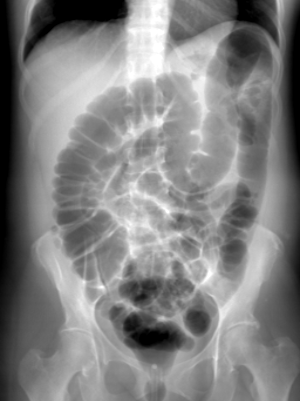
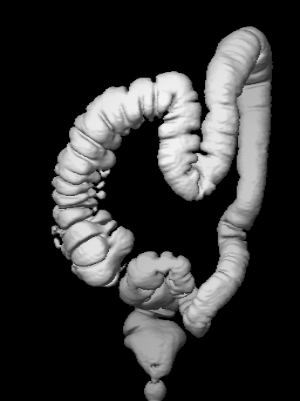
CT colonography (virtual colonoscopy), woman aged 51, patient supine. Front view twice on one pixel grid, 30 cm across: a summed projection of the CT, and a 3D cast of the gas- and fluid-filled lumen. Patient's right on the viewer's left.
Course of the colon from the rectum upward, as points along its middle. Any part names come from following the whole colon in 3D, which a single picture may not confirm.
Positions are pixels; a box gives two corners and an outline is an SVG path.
Rectum: (x=159, y=393) -> (x=164, y=359) -> (x=150, y=335) -> (x=144, y=324).
Rectosigmoid region: (x=144, y=324) -> (x=166, y=300) -> (x=145, y=296).
Sigmoid colon: (x=145, y=296) -> (x=134, y=284) -> (x=159, y=264) -> (x=182, y=282) -> (x=188, y=291) -> (x=197, y=318) -> (x=194, y=321) -> (x=212, y=292) -> (x=227, y=282).
Junction of the sigmoid and descending colon: (x=227, y=282) -> (x=236, y=254) -> (x=228, y=229) -> (x=237, y=216).
Descending colon: (x=237, y=216) -> (x=251, y=189) -> (x=253, y=152) -> (x=256, y=116) -> (x=250, y=81) -> (x=253, y=59).
Splenic flexure: (x=253, y=59) -> (x=238, y=46) -> (x=232, y=67).
Transverse colon: (x=232, y=67) -> (x=222, y=96) -> (x=220, y=135) -> (x=211, y=172) -> (x=186, y=187) -> (x=176, y=152) -> (x=184, y=113) -> (x=161, y=94).
Hepatic flexure: (x=161, y=94) -> (x=126, y=109) -> (x=98, y=130).
Ascending colon: (x=98, y=130) -> (x=80, y=160) -> (x=75, y=194).
Cecum-ascending junction: (x=75, y=194) -> (x=84, y=227).
Cecum: (x=84, y=227) -> (x=103, y=251) -> (x=104, y=260).
Length along the centre, lowest rectum to cecum: 137 cm. Lumen volume: 1,200 mL gas, 30 mL fluid. The largest share of the fluid, 20 mL, is in the descending colon. The lumen is widest in the descending colon (3.9 cm). Above the top of the iliac crests, the splenic flexure rises 17 cm and the hepatic flexure 11 cm.